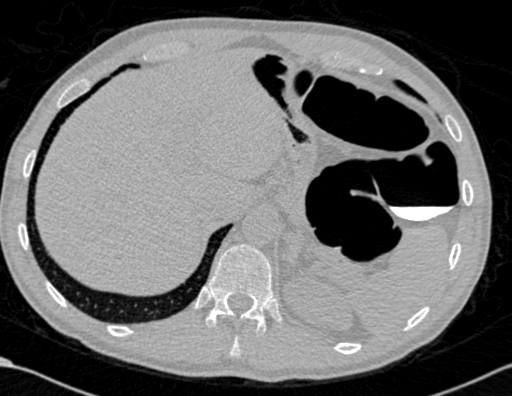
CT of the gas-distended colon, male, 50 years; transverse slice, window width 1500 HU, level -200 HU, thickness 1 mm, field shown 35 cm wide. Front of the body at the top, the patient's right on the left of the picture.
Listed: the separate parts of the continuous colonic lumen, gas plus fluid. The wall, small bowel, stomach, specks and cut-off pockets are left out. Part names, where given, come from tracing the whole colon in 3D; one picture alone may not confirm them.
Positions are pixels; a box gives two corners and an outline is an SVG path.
Position: supine (face up), as the fluid layers on the back side.
Height: about 15 cm above the iliac crests. The open lumen of the colon shows in 3 places.
Transverse colon, on the patient's left, at x1=296 y1=71 x2=311 y2=94: 1.0 cm wide, gas-filled, no fluid. Transverse colon, on the patient's left, at outline M323 76L367 91L375 101L385 96L413 111L427 128L425 139L410 148L389 150L351 142L322 128L304 112L303 104Z: 3.5 cm wide, gas only. Descending colon running into the splenic flexure, on the patient's left, at outline M436 142L444 144L454 159L458 198L450 209L427 219L402 217L392 210L372 175L375 193L356 188H350L348 193L381 206L392 220L391 228L400 231L396 244L368 260H355L342 252L341 245H329L318 238L317 228L307 216L306 195L312 181L325 168L353 160L401 162L408 156L418 157L427 167L434 161L427 148Z: 3.8 cm wide, 5% of it is fluid, contrast-tagged, about 1580 HU, up to 11 mm deep, fluid at x1=391 y1=205 x2=452 y2=220.